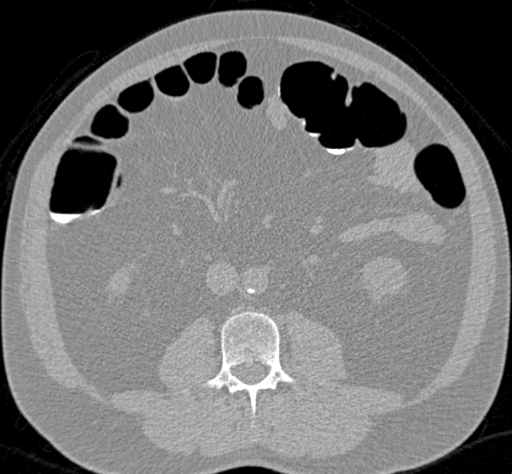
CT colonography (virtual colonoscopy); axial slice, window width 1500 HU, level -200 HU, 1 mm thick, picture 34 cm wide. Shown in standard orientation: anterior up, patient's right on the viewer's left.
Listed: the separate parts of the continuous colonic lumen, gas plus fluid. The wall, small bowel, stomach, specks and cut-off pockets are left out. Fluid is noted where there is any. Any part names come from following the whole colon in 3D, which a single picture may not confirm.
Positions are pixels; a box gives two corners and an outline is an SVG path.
The fluid lies against the posterior wall of the bowel, so the patient is supine (lying on the back).
Height: about 5 cm above the iliac crests. Colon lumen: 3 pieces.
| Part | Side | Place | Width | Content |
| --- | --- | --- | --- | --- |
| colon | on the patient's right | x1=50 y1=150 x2=115 y2=223 | 3.6 cm | fluid fills about 5%, tagged (1000 HU), up to 9 mm deep, fluid at x1=51 y1=211 x2=85 y2=223 |
| colon | on the patient's left | outline M304 62L322 63L333 69L329 74L332 80L338 75L345 79L346 107L353 100L354 87L373 85L394 101L404 115L402 135L378 146H366L358 137L350 146L323 145L319 140L321 133L307 130L306 118L292 112L281 97L285 70Z | 3.4 cm | gas, with bright residue at its wall |
| colon | on the patient's left | x1=415 y1=145 x2=464 y2=207 | 2.6 cm | gas |
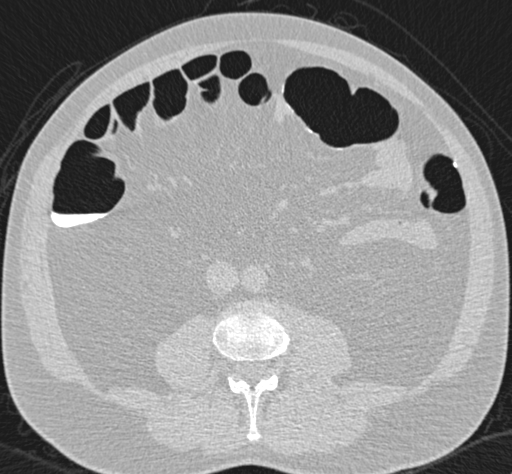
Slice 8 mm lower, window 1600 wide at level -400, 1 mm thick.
The open lumen of the colon shows in 3 places.
| Part | Side | Place | Width | Content |
| --- | --- | --- | --- | --- |
| colon | on the patient's right | x1=52 y1=141 x2=123 y2=227 | 4.0 cm | about 15% fluid, tagged (1100 HU), up to 11 mm deep, fluid at x1=52 y1=211 x2=105 y2=227 |
| colon | on the patient's left | x1=284 y1=67 x2=397 y2=146 | 3.7 cm | gas |
| colon | on the patient's left | x1=424 y1=155 x2=464 y2=212 | 1.9 cm | gas |
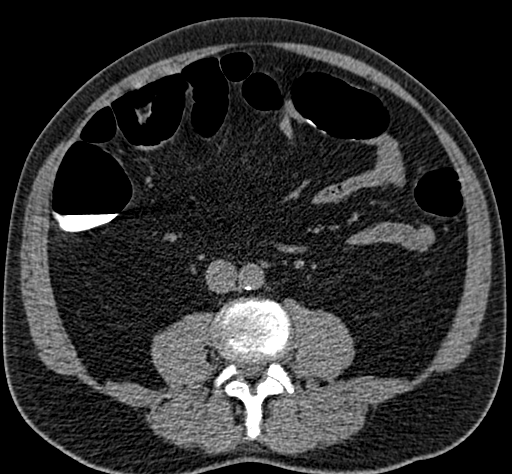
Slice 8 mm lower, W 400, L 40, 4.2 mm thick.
The open lumen of the colon shows in 3 places.
| Part | Side | Place | Width | Content |
| --- | --- | --- | --- | --- |
| colon | on the patient's right | x1=54 y1=143 x2=130 y2=230 | 4.6 cm | about 15% fluid, tagged bright, near 1120 HU, up to 13 mm deep, fluid at x1=57 y1=211 x2=116 y2=230 |
| colon | on the patient's left | x1=294 y1=75 x2=386 y2=137 | 3.2 cm | gas |
| colon | on the patient's left | x1=416 y1=173 x2=461 y2=214 | 2.2 cm | gas |